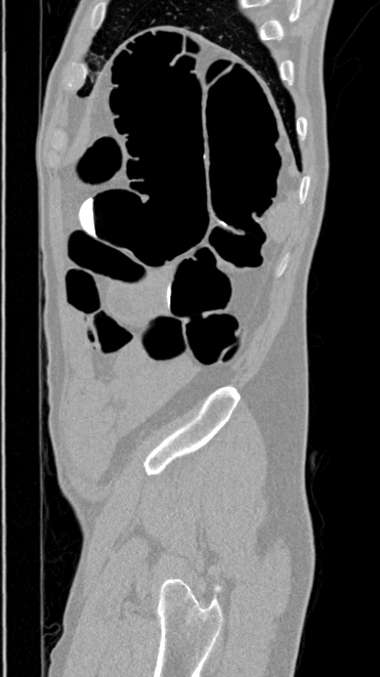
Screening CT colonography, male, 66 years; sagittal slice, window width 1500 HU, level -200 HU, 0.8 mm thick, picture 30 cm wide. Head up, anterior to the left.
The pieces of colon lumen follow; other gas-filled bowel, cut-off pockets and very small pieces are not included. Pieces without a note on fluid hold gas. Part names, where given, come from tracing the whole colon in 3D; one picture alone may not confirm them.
Positions are pixels; a box gives two corners and an outline is an SVG path.
Position: prone, as the fluid layers on the front side.
The plane lies 13 cm left of the midline. Colon lumen: 6 pieces.
1. Colon: outline M159 31L182 37L180 51L168 62L169 67L183 55L194 59L189 73L194 74L201 91L208 223L199 242L160 265H149L130 249L90 234L83 227L79 212L85 201L110 189L133 193L143 204L150 198L130 186L144 178H129L127 174L128 160L140 158L129 154V134L120 133L115 125L114 120L120 116L111 110L110 94L119 84L112 82L111 69L122 50L133 52L127 47L130 42L135 43L137 37L148 32L155 36Z; 6.4 cm wide; under 5% fluid, contrast-tagged, about 1180 HU, up to 15 mm deep, fluid at x1=79 y1=197 x2=97 y2=236.
2. Colon: outline M202 248L212 253L215 267L228 279L230 295L224 307L203 310L201 318L229 314L237 323L233 331L236 340L225 346L216 361L209 364L200 362L189 344L186 325L191 318L173 313L167 305V288L175 280L179 264L189 258L196 261L194 255Z; 3.9 cm wide; a little fluid, tagged (660 HU), up to 4 mm deep, fluid at x1=167 y1=286 x2=171 y2=302.
3. Colon: x1=186 y1=38 x2=198 y2=52; 0.8 cm wide.
4. Colon: outline M220 59L227 60L230 62V64L209 82H207L206 75L209 68L215 61Z; 0.9 cm wide.
5. Colon: x1=206 y1=64 x2=280 y2=266; 5.4 cm wide.
6. Colon: x1=223 y1=346 x2=237 y2=361; 0.5 cm wide.